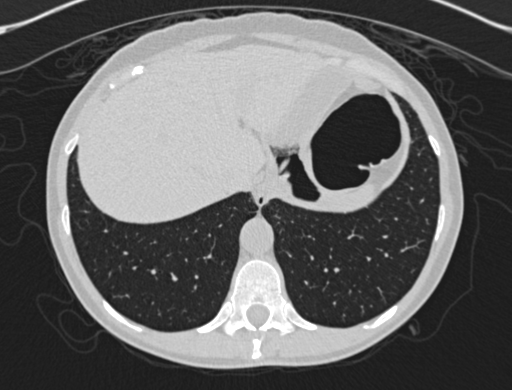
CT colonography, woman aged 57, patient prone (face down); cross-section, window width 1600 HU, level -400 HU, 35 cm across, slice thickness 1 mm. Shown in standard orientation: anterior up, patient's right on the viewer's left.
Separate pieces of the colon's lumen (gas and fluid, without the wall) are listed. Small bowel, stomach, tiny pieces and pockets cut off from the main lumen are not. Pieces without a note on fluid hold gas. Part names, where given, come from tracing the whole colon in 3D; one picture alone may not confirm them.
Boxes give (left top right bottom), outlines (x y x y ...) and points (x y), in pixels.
Level: about 18 cm above the top of the iliac crests. One piece of colon lumen.
Splenic flexure, on the patient's left, at (311 95 400 189): 4.4 cm wide.